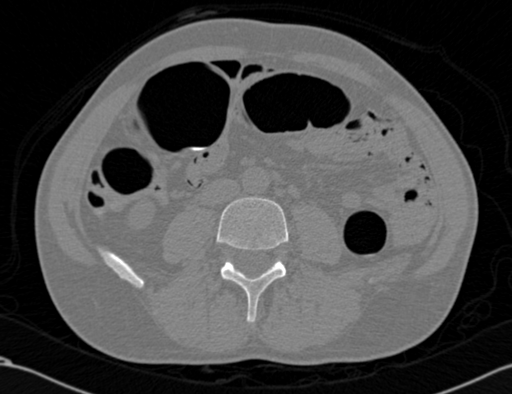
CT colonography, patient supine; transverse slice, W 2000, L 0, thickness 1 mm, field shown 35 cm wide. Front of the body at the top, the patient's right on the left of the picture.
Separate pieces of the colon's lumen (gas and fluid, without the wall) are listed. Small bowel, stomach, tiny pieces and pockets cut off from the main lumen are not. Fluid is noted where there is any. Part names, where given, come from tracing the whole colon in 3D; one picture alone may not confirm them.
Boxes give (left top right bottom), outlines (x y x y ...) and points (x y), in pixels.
The slice lies at the top of the iliac crests. Colon lumen: 4 pieces.
1. Cecum, on the patient's right: (102 148 151 193); 2.9 cm wide.
2. Ascending colon, on the patient's right: (138 62 229 151); 5.6 cm wide; gas-filled; some tagged residue lies along the wall.
3. Sigmoid colon, on the patient's left: (243 74 348 131); 3.8 cm wide.
4. Descending colon near the sigmoid colon, on the patient's left: (344 212 385 253); 2.8 cm wide.